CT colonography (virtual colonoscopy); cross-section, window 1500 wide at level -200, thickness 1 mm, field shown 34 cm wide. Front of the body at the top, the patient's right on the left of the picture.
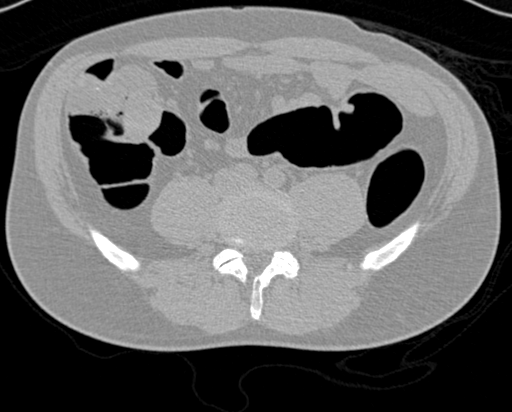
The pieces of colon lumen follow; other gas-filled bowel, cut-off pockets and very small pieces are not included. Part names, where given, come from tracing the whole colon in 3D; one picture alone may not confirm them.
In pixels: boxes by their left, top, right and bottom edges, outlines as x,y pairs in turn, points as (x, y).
Position: prone (face down), as the fluid layers on the front side.
Level: at the top of the iliac crests. 4 separate pieces of colon lumen.
Cecum, on the patient's right, at (l=70, t=101, r=153, b=183): 4.1 cm wide, 35% of it is fluid, not tagged, about 40 HU, fluid at (l=70, t=101, r=146, b=144). Cecum near the ascending colon, on the patient's right, at (l=102, t=184, r=148, b=208): 1.4 cm wide, gas-filled, no fluid. Sigmoid colon, on the patient's left, at outline (369,93,381,95,395,106,401,127,367,158,338,165,300,166,278,150,253,154,248,148,248,136,258,125,308,107,325,106,333,128,338,131,339,114,352,114,355,109,349,100,357,94): 3.8 cm wide, filled with gas. Descending colon near the sigmoid colon, on the patient's left, at (l=367, t=150, r=423, b=226): 3.2 cm wide, filled with gas.